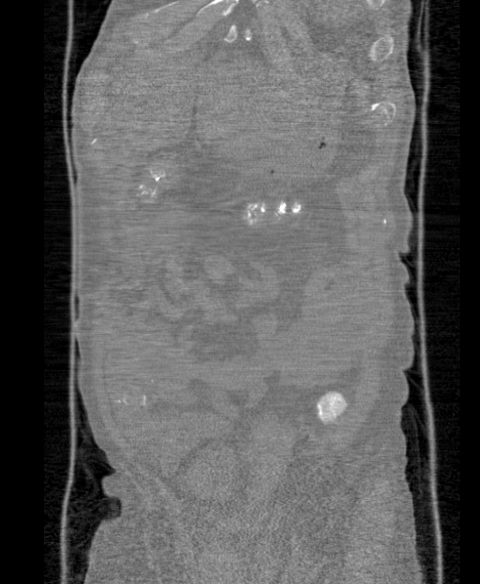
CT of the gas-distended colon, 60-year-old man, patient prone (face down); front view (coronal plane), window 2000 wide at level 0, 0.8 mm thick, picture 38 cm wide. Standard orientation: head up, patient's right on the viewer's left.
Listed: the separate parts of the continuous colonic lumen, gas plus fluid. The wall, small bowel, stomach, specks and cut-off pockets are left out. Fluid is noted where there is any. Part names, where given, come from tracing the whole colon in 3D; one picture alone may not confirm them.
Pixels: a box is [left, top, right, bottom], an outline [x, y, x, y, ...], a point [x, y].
The open lumen of the colon shows in 5 places.
1. Cecum, on the patient's right: [97, 326, 165, 424]; 5.2 cm wide; fluid-filled, almost no gas, not tagged, about 60 HU.
2. Transverse colon near the right colic (hepatic) flexure, on the patient's right: [128, 186, 163, 196]; 0.9 cm wide; filled with fluid, about 160 HU.
3. Transverse colon, near the midline: [244, 205, 264, 222]; 0.7 cm wide; filled with fluid, contrast-tagged, about 400 HU.
4. Transverse colon, on the patient's left: [277, 203, 301, 214]; 0.7 cm wide; fluid-filled, almost no gas, tagged (780 HU).
5. Sigmoid colon, on the patient's left: [317, 393, 345, 418]; 1.6 cm wide; fluid-filled, almost no gas, tagged (570 HU).